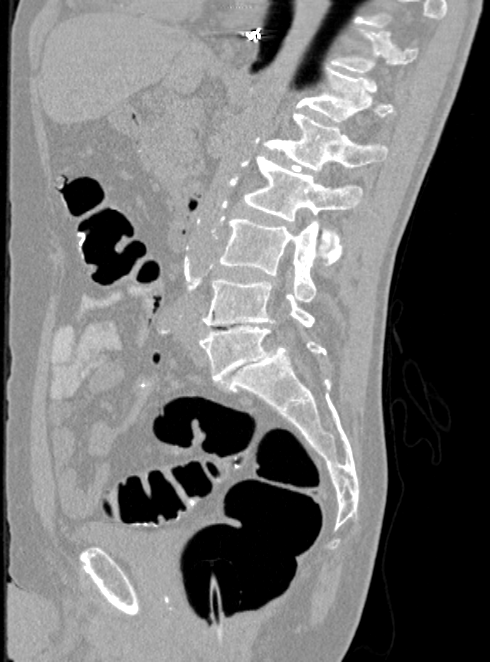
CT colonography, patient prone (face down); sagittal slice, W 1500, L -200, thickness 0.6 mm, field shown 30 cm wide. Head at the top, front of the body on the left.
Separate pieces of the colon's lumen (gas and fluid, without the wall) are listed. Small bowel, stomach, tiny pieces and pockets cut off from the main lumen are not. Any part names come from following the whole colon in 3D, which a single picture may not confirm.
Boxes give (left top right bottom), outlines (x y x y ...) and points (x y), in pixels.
The plane lies in the midline. The open lumen of the colon shows in 8 places.
| Part | Place | Width | Content |
| --- | --- | --- | --- |
| transverse colon | (60 177 103 215) | 1.9 cm | gas only |
| transverse colon | outline (108 208 124 216 132 228 132 235 122 233 113 250 121 254 128 244 139 241 145 252 135 259 127 273 103 285 94 280 92 276 98 266 86 261 83 250 90 229 79 230 79 225) | 2.0 cm | gas, with bright residue at its wall |
| sigmoid colon | (119 470 184 522) | 1.8 cm | gas, with bright residue at its wall |
| transverse colon | (137 261 158 281) | 1.1 cm | no fluid |
| sigmoid colon | (154 398 254 456) | 2.6 cm | gas-filled, no fluid |
| sigmoid colon | outline (190 462 198 462 203 473 210 482 210 491 203 496 199 496 198 494 189 496 183 485 173 473 173 469 176 467 187 466) | 1.5 cm | gas only |
| rectum | outline (243 480 257 480 310 497 318 505 321 524 312 544 294 556 294 575 285 590 260 607 226 615 218 579 211 572 209 611 205 618 189 602 182 556 189 541 203 528 242 527 239 519 226 514 225 497) | 4.7 cm | gas only |
| upper rectum or lowest sigmoid colon | (257 429 318 486) | 2.8 cm | no fluid |